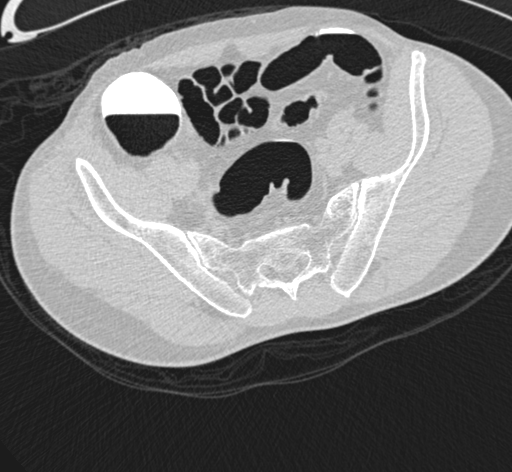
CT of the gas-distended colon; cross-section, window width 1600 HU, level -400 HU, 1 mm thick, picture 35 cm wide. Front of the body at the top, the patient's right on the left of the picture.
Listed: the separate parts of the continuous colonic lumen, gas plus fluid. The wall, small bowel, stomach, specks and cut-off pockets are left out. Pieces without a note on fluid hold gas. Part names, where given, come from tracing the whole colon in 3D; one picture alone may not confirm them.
In pixels: boxes by their left, top, right and bottom edges, outlines as x,y pairs in turn, points as (x, y).
Patient prone: fluid settles along the front wall.
Level: about 8 cm below the top of the iliac crests. 4 separate pieces of colon lumen.
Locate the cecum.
On the patient's right, (l=104, t=74, r=179, b=155), 4.9 cm wide, about 55% fluid, tagged bright, near 1000 HU, up to 30 mm deep, fluid at (l=104, t=74, r=179, b=117).
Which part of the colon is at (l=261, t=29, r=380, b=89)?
Sigmoid colon, 2.5 cm wide, about 5% fluid, contrast-tagged, about 800 HU, up to 5 mm deep, fluid at (l=317, t=29, r=354, b=36).
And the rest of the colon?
Sigmoid colon near the rectum, near the midline, outline (271,142,296,143,303,148,310,165,307,190,300,197,288,197,290,179,284,177,277,187,270,181,267,193,249,211,232,215,220,212,214,196,220,192,225,173,248,151), 3.0 cm wide.
Sigmoid colon, on the patient's left, (l=365, t=70, r=380, b=81), 0.6 cm wide.